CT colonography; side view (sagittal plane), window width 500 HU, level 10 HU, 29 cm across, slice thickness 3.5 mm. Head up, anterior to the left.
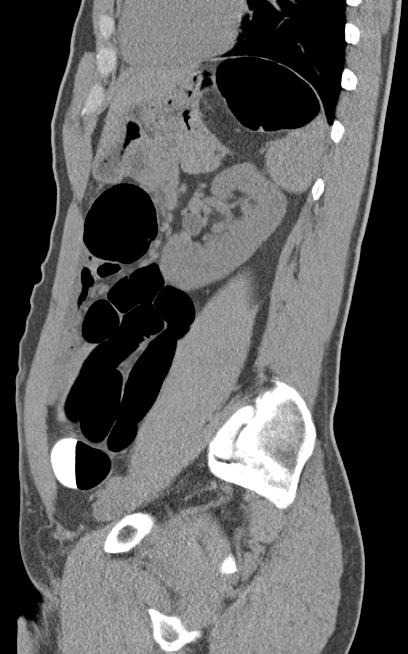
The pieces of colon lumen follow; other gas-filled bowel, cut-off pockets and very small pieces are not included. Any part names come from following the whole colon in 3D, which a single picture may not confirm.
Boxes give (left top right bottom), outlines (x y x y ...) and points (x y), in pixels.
The fluid lies against the anterior wall of the bowel, so the patient is prone (lying on the front).
The plane lies 5 cm left of the midline. The open lumen of the colon shows in 3 places.
1. Colon: (52 439 108 488); 3.1 cm wide; fluid fills about 50%, tagged bright, near 540 HU, up to 19 mm deep, fluid at (52 439 78 487).
2. Colon: (84 184 156 262); 4.3 cm wide; no fluid.
3. Colon: (218 58 317 129); 4.4 cm wide; gas-filled, no fluid.